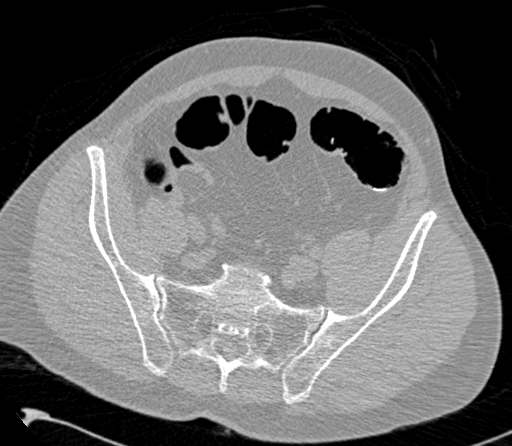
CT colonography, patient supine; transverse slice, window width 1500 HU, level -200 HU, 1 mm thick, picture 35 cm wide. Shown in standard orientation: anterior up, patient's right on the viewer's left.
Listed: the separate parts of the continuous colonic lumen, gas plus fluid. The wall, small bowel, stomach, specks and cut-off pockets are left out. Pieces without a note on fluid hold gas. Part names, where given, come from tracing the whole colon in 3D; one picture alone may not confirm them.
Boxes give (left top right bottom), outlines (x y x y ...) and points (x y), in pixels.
Level: about 7 cm below the top of the iliac crests. Colon lumen: 5 pieces.
1. Cecum near the ascending colon, on the patient's right: (145 165 163 182); 1.0 cm wide.
2. Sigmoid colon, on the patient's right: (176 96 228 148); 2.7 cm wide.
3. Sigmoid colon, near the midline: (226 95 243 123); 1.1 cm wide.
4. Sigmoid colon, near the midline: (247 101 295 160); 2.8 cm wide.
5. Sigmoid colon, on the patient's left: outline (324 108 327 113 332 108 354 113 378 127 378 135 385 132 392 138 393 146 402 152 398 178 393 185 388 183 377 187 362 182 346 161 348 152 343 147 329 150 314 141 311 121); 3.1 cm wide; gas, with bright residue at its wall.